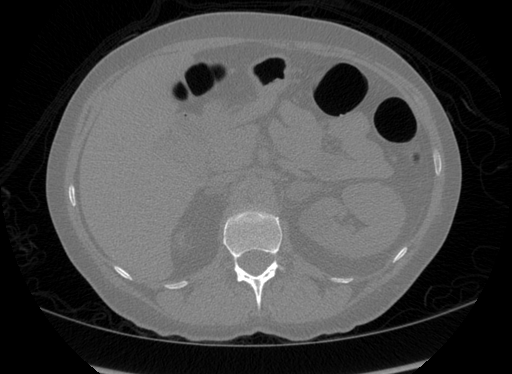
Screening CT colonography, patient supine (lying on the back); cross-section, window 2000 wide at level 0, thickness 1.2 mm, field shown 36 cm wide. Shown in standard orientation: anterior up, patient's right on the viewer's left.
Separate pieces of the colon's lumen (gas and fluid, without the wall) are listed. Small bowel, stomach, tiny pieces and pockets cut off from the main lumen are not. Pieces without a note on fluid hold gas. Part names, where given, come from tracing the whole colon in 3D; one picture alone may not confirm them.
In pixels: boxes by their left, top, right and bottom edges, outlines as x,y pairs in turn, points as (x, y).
Height: about 11 cm above the top of the iliac crests. Colon lumen: 4 pieces.
Right colic (hepatic) flexure, on the patient's right, at (l=176, t=84, r=185, b=97): 0.7 cm wide. Right colic (hepatic) flexure, on the patient's right, at outline (200,64,205,65,211,73,213,73,213,70,216,70,217,68,219,68,222,73,218,77,215,76,215,74,213,73,213,79,210,87,208,87,206,90,199,94,195,94,193,93,187,82,186,74,192,67,198,66): 1.8 cm wide. Transverse colon, on the patient's left, at (l=314, t=64, r=366, b=115): 3.0 cm wide. Descending colon, on the patient's left, at (l=374, t=98, r=415, b=141): 2.7 cm wide.
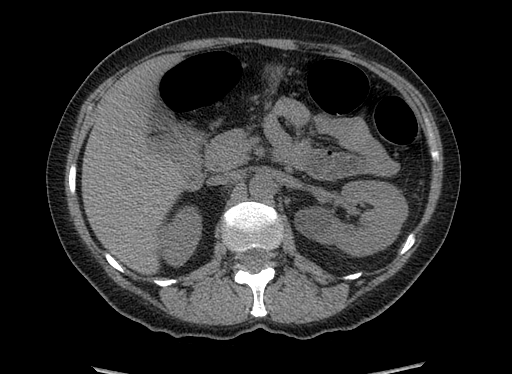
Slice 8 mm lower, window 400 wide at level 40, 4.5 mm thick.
Colon lumen: 3 pieces.
Right colic (hepatic) flexure, on the patient's right, at (l=161, t=53, r=238, b=109): 3.2 cm wide. Transverse colon, on the patient's left, at (l=309, t=61, r=367, b=112): 3.4 cm wide. Descending colon, on the patient's left, at (l=376, t=98, r=415, b=142): 2.5 cm wide.
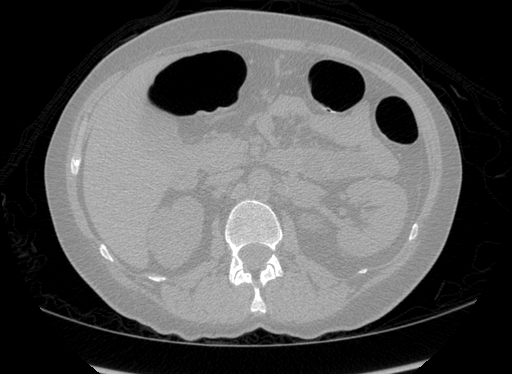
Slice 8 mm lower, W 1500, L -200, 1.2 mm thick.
3 separate pieces of colon lumen.
Right colic (hepatic) flexure, on the patient's right, at (l=149, t=51, r=245, b=114): 3.9 cm wide. Transverse colon, on the patient's left, at (l=309, t=61, r=364, b=110): 3.1 cm wide. Descending colon, on the patient's left, at (l=376, t=97, r=417, b=143): 2.5 cm wide.